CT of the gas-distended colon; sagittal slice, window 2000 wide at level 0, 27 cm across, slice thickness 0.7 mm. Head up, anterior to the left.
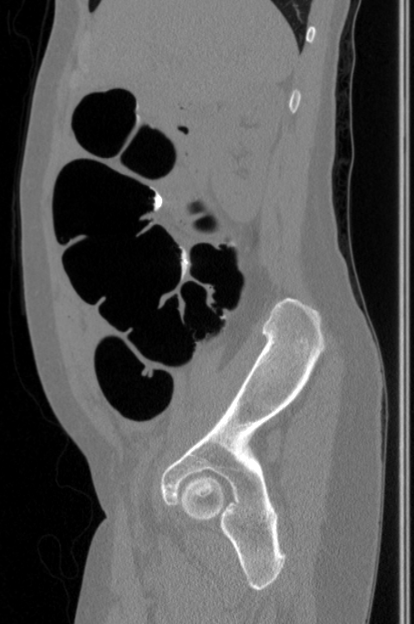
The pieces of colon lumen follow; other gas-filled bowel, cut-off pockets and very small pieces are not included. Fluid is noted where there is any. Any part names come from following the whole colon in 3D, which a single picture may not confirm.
In pixels: boxes by their left, top, right and bottom edges, outlines as x,y pairs in turn, points as (x, y).
The fluid lies against the posterior wall of the bowel, so the patient is supine (face up).
The plane lies 6 cm right of the midline. Colon lumen: 4 pieces.
| Part | Place | Width | Content |
| --- | --- | --- | --- |
| cecum near the ascending colon | outline (79,159,106,165,158,192,161,205,140,215,139,221,148,222,135,236,158,225,185,249,183,280,163,292,156,307,175,296,183,325,181,289,187,282,204,289,204,303,217,313,215,285,191,273,192,248,204,243,233,253,242,279,237,301,220,309,218,330,201,338,192,333,193,349,182,363,146,357,129,338,132,326,120,330,100,313,104,295,87,302,72,284,63,255,88,236,61,243,53,201,58,176) | 4.7 cm | a little fluid, tagged (610 HU), up to 7 mm deep, fluid at (l=151, t=189, r=161, b=209) and (l=178, t=248, r=187, b=280) |
| hepatic flexure | (l=72, t=89, r=134, b=157) | 3.7 cm | gas |
| sigmoid colon | outline (110,337,120,339,143,365,141,376,151,378,154,371,159,370,171,378,167,404,148,419,125,416,103,392,95,355,98,345) | 2.9 cm | gas |
| hepatic flexure running into the ascending colon | (l=122, t=127, r=174, b=178) | 2.9 cm | gas |